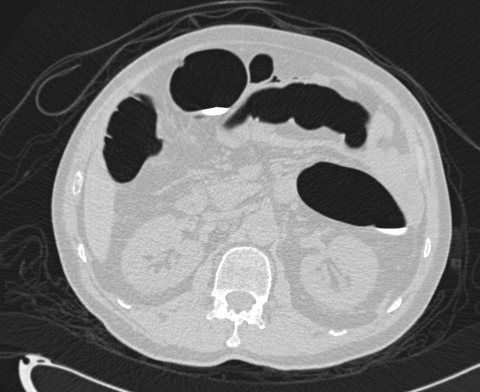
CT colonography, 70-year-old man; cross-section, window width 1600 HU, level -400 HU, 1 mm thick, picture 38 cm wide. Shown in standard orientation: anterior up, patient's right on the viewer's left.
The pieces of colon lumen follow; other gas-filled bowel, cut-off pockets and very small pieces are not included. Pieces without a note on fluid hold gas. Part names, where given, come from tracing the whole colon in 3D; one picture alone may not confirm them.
Pixels: a box is [left, top, right, bottom], an outline [x, y, x, y, ...], a point [x, y].
Position: supine, as the fluid layers on the posterior side.
Height: about 9 cm above the iliac crests. Colon lumen: 4 pieces.
1. Colon, on the patient's right: [103, 95, 161, 182]; 3.5 cm wide.
2. Colon, on the patient's right: [170, 49, 246, 114]; 4.8 cm wide; about 5% fluid, tagged bright, near 2420 HU, up to 6 mm deep, fluid at [202, 107, 226, 114].
3. Colon, on the patient's left: outline [298, 83, 328, 88, 361, 106, 367, 113, 364, 141, 359, 146, 351, 146, 344, 132, 324, 124, 306, 128, 293, 116, 270, 122, 249, 113, 243, 120, 227, 124, 254, 93]; 3.3 cm wide.
4. Colon, on the patient's left: outline [320, 162, 358, 170, 378, 182, 401, 212, 404, 231, 383, 232, 370, 228, 369, 224, 335, 219, 309, 206, 299, 194, 297, 180, 305, 169]; 4.2 cm wide; a little fluid, contrast-tagged, about 880 HU, up to 7 mm deep, fluid at [377, 226, 405, 234].